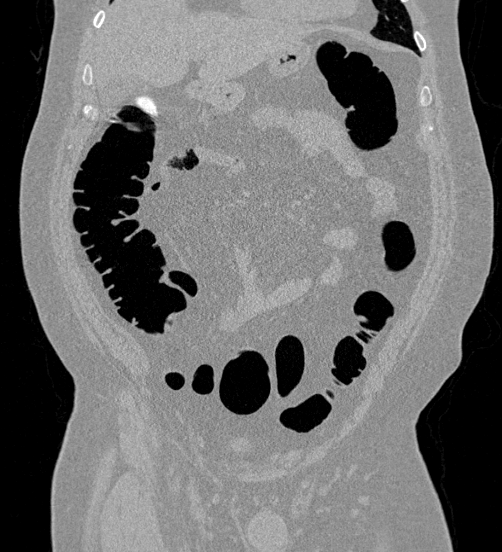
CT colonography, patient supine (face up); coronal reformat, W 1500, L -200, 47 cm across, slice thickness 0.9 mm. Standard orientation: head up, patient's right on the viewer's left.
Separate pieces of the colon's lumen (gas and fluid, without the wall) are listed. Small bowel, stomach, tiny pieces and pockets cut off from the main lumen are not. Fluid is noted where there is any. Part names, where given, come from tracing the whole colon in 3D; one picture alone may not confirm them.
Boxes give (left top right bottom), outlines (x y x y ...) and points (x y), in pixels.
10 separate pieces of colon lumen.
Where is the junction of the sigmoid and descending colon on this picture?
On the patient's left, (354 291 392 330), 2.5 cm wide; sigmoid colon near the descending colon, on the patient's left, (357 332 370 342), 0.5 cm wide.
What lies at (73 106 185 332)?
Stretch from the ascending colon to the cecum, 4.5 cm wide.
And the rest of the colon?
Right colic (hepatic) flexure, on the patient's right, (135 97 157 112), 1.3 cm wide, fluid-filled, almost no gas, contrast-tagged, about 520 HU.
Upper rectum or lowest sigmoid colon, near the midline, (220 352 269 414), 4.6 cm wide.
Sigmoid colon, on the patient's left, (275 336 303 396), 2.6 cm wide.
Sigmoid colon, on the patient's left, outline (316 394 321 395 330 405 328 413 318 424 304 432 298 432 283 424 280 420 280 416 284 410 295 408), 2.5 cm wide.
Descending colon running into the splenic flexure, on the patient's left, outline (328 42 344 48 344 59 351 52 366 55 371 66 388 79 395 103 396 130 383 145 368 149 352 140 346 119 356 108 353 104 345 107 336 99 317 61 318 50), 4.5 cm wide.
Sigmoid colon, on the patient's left, (332 336 365 384), 2.6 cm wide.
Descending colon, on the patient's left, (382 222 414 269), 2.7 cm wide.